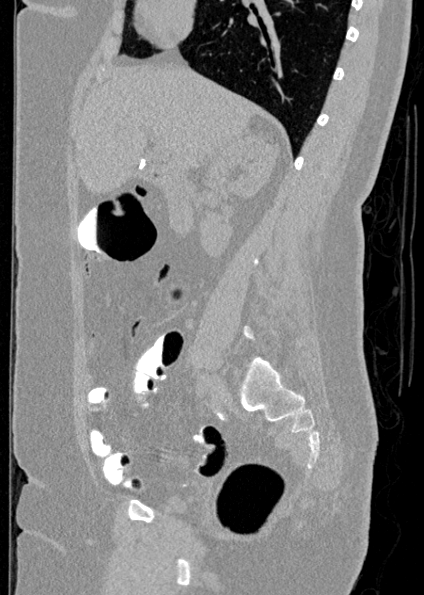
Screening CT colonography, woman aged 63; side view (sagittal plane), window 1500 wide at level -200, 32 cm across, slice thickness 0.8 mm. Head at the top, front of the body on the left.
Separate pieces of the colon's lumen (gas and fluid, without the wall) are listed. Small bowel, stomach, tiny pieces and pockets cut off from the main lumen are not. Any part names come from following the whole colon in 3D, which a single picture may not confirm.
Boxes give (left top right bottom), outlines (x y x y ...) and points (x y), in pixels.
Position: prone (face down), as the fluid layers on the anterior side.
The plane lies 4 cm right of the midline. The open lumen of the colon shows in 2 places.
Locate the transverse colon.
Outline (124 194 130 194 137 200 155 228 152 245 131 260 119 260 103 249 86 249 77 237 79 224 91 209 105 202 111 202 113 208 110 212 113 215 124 215 126 211 118 198), 3.4 cm wide, fluid fills about 20%, contrast-tagged, about 900 HU, up to 20 mm deep, fluid at (76 207 101 251).
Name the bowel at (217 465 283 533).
Rectum, 4.0 cm wide, filled with gas.